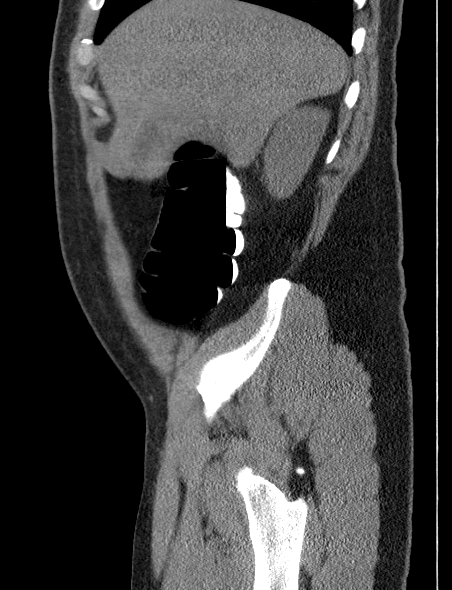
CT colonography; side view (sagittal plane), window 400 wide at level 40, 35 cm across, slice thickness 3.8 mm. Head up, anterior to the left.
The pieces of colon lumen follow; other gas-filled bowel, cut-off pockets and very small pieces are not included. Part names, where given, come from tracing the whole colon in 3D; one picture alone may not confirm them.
Pixels: a box is [left, top, right, bottom], an outline [x, y, x, y, ...], a point [x, y].
The fluid lies against the posterior wall of the bowel, so the patient is supine.
The plane lies 10 cm right of the midline. The open lumen of the colon shows in 2 places.
Ascending colon near the cecum at [142, 161, 243, 322]: 5.1 cm wide, fluid fills about 10%, tagged bright, near 700 HU, up to 16 mm deep, fluid at [223, 170, 243, 225], [232, 230, 242, 254] and [230, 258, 237, 280]. Ascending colon near the hepatic flexure at [179, 147, 212, 157]: 0.8 cm wide, filled with gas.